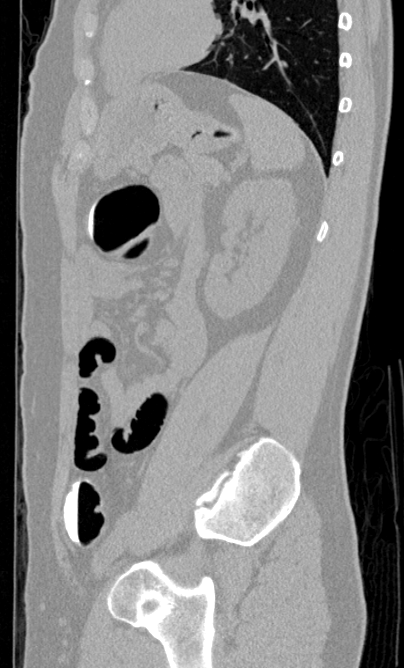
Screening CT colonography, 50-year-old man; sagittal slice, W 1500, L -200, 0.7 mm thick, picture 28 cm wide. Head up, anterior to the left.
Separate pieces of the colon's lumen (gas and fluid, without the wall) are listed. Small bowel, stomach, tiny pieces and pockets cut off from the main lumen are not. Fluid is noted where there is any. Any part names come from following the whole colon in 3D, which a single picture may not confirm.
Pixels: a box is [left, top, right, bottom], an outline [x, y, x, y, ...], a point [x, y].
Position: prone, as the fluid layers on the front side.
The plane lies 6 cm left of the midline. 3 separate pieces of colon lumen.
1. Sigmoid colon: [64, 482, 103, 543]; 2.2 cm wide; 40% of it is fluid, tagged (1140 HU), up to 12 mm deep, fluid at [64, 482, 81, 542].
2. Transverse colon: [88, 185, 158, 250]; 3.4 cm wide; about 5% fluid, contrast-tagged, about 720 HU, up to 6 mm deep, fluid at [88, 206, 96, 236].
3. Transverse colon: [126, 241, 146, 257]; 0.6 cm wide.